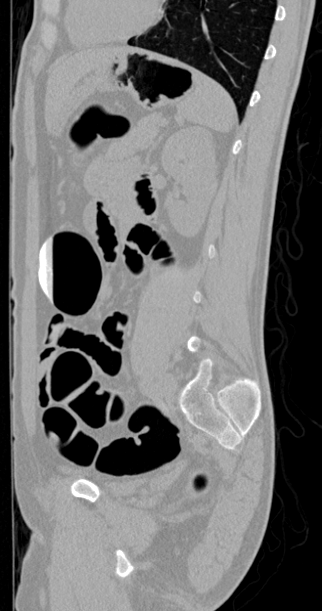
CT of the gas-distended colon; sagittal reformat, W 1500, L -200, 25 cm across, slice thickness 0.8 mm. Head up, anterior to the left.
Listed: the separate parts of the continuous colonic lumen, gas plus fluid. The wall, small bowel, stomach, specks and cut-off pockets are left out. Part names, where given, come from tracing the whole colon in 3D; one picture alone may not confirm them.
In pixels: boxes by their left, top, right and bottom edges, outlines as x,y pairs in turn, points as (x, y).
Patient prone: fluid settles along the front wall.
The plane lies 4 cm left of the midline. Colon lumen: 8 pieces.
| Part | Place | Width | Content |
| --- | --- | --- | --- |
| transverse colon | (l=37, t=232, r=101, b=314) | 4.9 cm | 20% of it is fluid, tagged bright, near 590 HU, up to 13 mm deep, fluid at (l=37, t=237, r=53, b=301) |
| sigmoid colon | outline (52,407,59,407,64,409,75,421,75,425,68,438,62,443,60,437,54,431,48,430,46,432,45,424,43,422,45,411) | 1.9 cm | no fluid |
| sigmoid colon | (l=51, t=352, r=91, b=400) | 2.8 cm | filled with gas |
| sigmoid colon | outline (79,432,88,436,97,444,92,461,88,465,77,464,68,459,60,450,62,446,67,445) | 2.1 cm | no fluid |
| sigmoid colon | outline (94,382,98,384,98,387,94,391,96,395,102,395,105,392,108,393,108,398,104,407,104,423,98,427,92,427,87,424,69,405,70,402,83,393) | 2.2 cm | no fluid |
| transverse colon | outline (90,107,98,107,106,115,124,118,128,122,126,131,121,135,107,137,97,132,95,137,90,141,83,145,79,144,72,138,71,131) | 1.9 cm | no fluid |
| sigmoid colon | outline (144,406,158,410,177,429,175,434,179,451,174,458,139,473,115,475,97,469,96,462,101,450,115,440,132,438,137,446,142,443,139,435,147,433,150,427,144,425,135,432,128,425,133,413) | 2.8 cm | filled with gas |
| sigmoid colon | (l=110, t=397, r=122, b=420) | 0.9 cm | filled with gas |